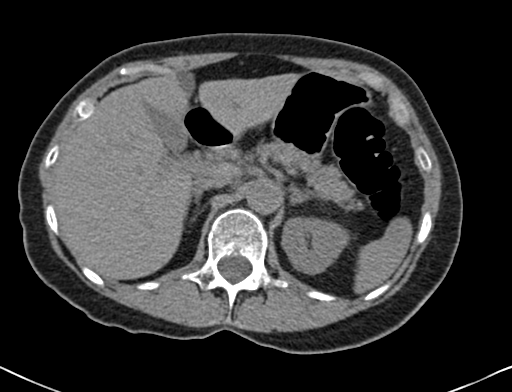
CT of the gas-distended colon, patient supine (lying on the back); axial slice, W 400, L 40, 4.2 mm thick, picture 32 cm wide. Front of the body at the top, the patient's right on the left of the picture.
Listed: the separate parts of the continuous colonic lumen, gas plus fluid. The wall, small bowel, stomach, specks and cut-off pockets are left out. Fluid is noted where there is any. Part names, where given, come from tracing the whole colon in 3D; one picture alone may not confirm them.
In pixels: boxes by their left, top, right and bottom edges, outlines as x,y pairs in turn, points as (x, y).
Height: about 11 cm above the iliac crests. Colon lumen: one piece.
1. Left colic (splenic) flexure, on the patient's left: outline (357,109,367,113,382,127,381,134,371,130,362,138,364,143,373,140,383,142,381,149,371,152,372,157,377,159,383,153,388,154,391,161,385,169,394,169,397,174,392,183,396,186,397,200,391,208,393,211,388,214,384,213,386,209,375,206,372,197,393,186,380,186,369,192,361,190,344,170,341,164,344,157,335,149,336,129,341,118); 1.9 cm wide.